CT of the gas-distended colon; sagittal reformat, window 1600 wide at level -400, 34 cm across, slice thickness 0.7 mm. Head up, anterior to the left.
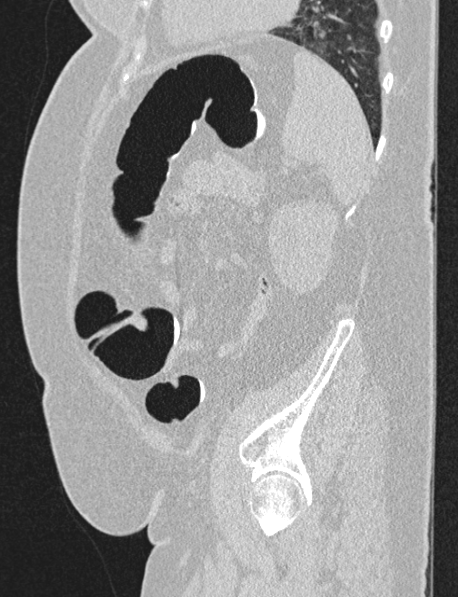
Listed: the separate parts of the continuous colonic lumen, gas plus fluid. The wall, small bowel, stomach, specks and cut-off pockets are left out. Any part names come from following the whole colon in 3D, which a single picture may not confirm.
In pixels: boxes by their left, top, right and bottom edges, outlines as x,y pairs in turn, points as (x, y).
Position: supine (face up), as the fluid layers on the back side.
The plane lies 9 cm left of the midline. 4 separate pieces of colon lumen.
Colonic loop at outline (92,292,103,292,110,296,114,302,116,316,124,310,130,311,130,314,106,324,87,337,83,337,79,334,76,327,76,309,83,297): 2.6 cm wide, filled with gas. Colonic loop at outline (150,308,163,309,176,318,176,345,170,346,163,364,153,374,142,378,119,375,95,355,95,350,107,337,127,325,145,332,149,327,143,311): 3.6 cm wide, 5% of it is fluid, contrast-tagged, about 1190 HU, up to 5 mm deep, fluid at (l=172, t=317, r=178, b=345). Colonic loop at outline (207,55,231,59,252,81,257,98,249,111,257,109,264,117,262,133,241,147,227,144,206,120,213,100,209,96,198,118,191,122,187,138,176,152,166,157,165,178,151,212,134,218,140,226,136,234,129,234,113,209,114,183,124,172,118,166,117,156,126,130,150,89,166,71): 4.2 cm wide, under 5% fluid, tagged bright, near 900 HU, up to 9 mm deep, fluid at (l=253, t=91, r=257, b=105) and (l=254, t=109, r=265, b=136). Colonic loop at (l=146, t=375, r=204, b=421): 2.5 cm wide, 5% of it is fluid, contrast-tagged, about 810 HU, up to 4 mm deep, fluid at (l=199, t=383, r=204, b=400).